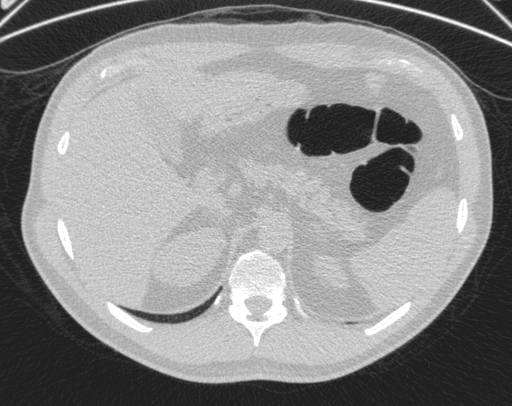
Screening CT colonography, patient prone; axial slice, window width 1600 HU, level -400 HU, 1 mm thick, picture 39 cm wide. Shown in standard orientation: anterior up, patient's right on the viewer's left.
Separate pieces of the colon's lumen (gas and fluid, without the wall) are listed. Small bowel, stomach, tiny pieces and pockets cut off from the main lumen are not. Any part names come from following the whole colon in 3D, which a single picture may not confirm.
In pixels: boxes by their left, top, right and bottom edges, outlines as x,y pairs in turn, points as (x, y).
Level: about 20 cm above the iliac crests. 3 separate pieces of colon lumen.
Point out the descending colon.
On the patient's left, outline (394,148,400,148,412,158,411,171,405,165,397,165,407,175,407,184,399,197,387,208,378,211,367,208,357,200,351,190,353,172,359,166,367,165,369,161), 3.4 cm wide, no fluid.
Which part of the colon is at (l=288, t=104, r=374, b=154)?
Splenic flexure running into the transverse colon, 3.5 cm wide, gas only.
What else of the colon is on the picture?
Splenic flexure, on the patient's left, (l=377, t=109, r=420, b=143), 2.2 cm wide, gas only.